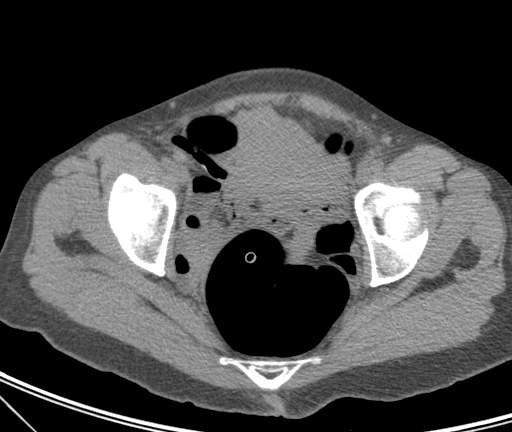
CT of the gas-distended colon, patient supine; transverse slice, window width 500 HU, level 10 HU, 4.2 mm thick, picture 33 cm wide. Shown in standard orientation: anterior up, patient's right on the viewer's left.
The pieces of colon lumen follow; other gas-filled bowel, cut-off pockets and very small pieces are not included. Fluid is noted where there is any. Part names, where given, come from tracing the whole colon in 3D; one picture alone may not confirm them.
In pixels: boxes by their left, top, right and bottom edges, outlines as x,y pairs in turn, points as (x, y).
Height: about 10 cm below the iliac crests. Colon lumen: 3 pieces.
| Part | Side | Place | Width | Content |
| --- | --- | --- | --- | --- |
| cecum | on the patient's right | (l=192, t=119, r=233, b=150) | 1.9 cm | gas |
| cecum | on the patient's right | (l=198, t=156, r=223, b=176) | 0.5 cm | gas |
| rectum near the sigmoid colon | near the midline | (l=208, t=232, r=347, b=355) | 4.2 cm | almost all gas |